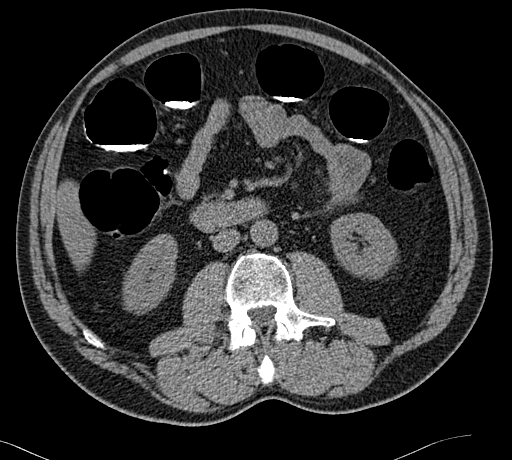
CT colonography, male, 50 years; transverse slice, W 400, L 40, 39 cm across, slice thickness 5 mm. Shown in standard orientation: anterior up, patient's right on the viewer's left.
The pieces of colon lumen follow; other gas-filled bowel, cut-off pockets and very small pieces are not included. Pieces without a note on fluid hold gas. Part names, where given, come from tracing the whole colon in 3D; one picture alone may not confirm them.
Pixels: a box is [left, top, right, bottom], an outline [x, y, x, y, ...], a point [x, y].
Position: supine (lying on the back), as the fluid layers on the back side.
Height: about 6 cm above the top of the iliac crests. 7 separate pieces of colon lumen.
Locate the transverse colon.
On the patient's right, [86, 82, 155, 150], 4.2 cm wide, fluid fills about 10%, tagged (960 HU), up to 6 mm deep, fluid at [99, 143, 146, 150]; on the patient's right, [145, 54, 199, 107], 3.4 cm wide, about 10% fluid, tagged bright, near 1010 HU, up to 6 mm deep, fluid at [165, 100, 190, 107]; near the midline, [257, 46, 321, 101], 3.9 cm wide, 5% of it is fluid, contrast-tagged, about 980 HU, fluid at [274, 91, 300, 101]; on the patient's left, [330, 88, 387, 142], 3.8 cm wide, under 5% fluid, tagged (560 HU), up to 4 mm deep, fluid at [352, 138, 366, 142].
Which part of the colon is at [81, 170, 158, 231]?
Ascending colon, 3.4 cm wide.
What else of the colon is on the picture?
Ascending colon near the hepatic flexure, on the patient's right, outline [156, 160, 161, 164, 162, 175, 168, 179, 168, 187, 166, 191, 161, 191, 158, 189, 157, 185, 151, 181, 144, 170, 150, 162], 1.2 cm wide.
Descending colon, on the patient's left, [390, 141, 429, 187], 2.4 cm wide.